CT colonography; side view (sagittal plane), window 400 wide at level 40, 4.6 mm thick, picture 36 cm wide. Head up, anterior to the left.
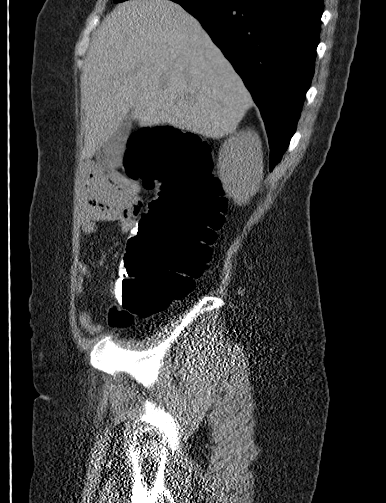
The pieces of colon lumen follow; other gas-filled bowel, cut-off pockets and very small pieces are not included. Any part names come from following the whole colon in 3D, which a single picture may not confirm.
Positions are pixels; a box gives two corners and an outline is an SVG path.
The fluid lies against the front wall of the bowel, so the patient is prone.
The plane lies 8 cm right of the midline. The open lumen of the colon shows in one place.
Loop of colon at outline M165 127L208 146L209 173L223 193L216 196L225 200V210L217 211L223 218L218 228L204 225L214 232L213 240L197 241L210 250L199 275L166 269L192 281L191 288L163 308L141 314L119 302L116 283L138 279L119 275L121 261L136 224L162 196L167 180L154 177L146 187L140 165L135 164L134 177L126 158L138 132L145 136Z: 5.7 cm wide, under 5% fluid, contrast-tagged, about 2260 HU, up to 8 mm deep, fluid at x1=133 y1=223 x2=139 y2=234, x1=119 y1=259 x2=129 y2=276 and x1=116 y1=278 x2=124 y2=302.